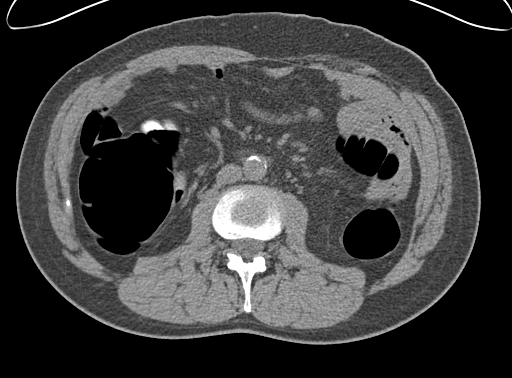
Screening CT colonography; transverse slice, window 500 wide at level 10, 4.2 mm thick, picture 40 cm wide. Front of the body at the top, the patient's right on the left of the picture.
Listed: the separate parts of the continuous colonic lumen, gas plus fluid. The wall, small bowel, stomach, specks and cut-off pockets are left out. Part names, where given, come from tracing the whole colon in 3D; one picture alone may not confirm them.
Pixels: a box is [left, top, right, bottom], an outline [x, y, x, y, ...], a point [x, y].
The fluid lies against the front wall of the bowel, so the patient is prone.
The slice lies about 6 cm above the iliac crests. Colon lumen: 5 pieces.
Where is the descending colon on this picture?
On the patient's left, [344, 211, 397, 257], 3.2 cm wide, gas only.
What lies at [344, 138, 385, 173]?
Transverse colon, 1.6 cm wide, gas only.
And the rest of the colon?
Cecum near the ascending colon, on the patient's right, [80, 121, 174, 239], 6.2 cm wide, about 5% fluid, contrast-tagged, about 300 HU, up to 12 mm deep, fluid at [139, 121, 174, 135].
Ascending colon near the cecum, on the patient's right, outline [105, 241, 131, 244, 135, 247, 126, 252, 117, 252, 105, 247, 101, 243], 0.7 cm wide, gas-filled, no fluid.
Transverse colon, on the patient's left, [379, 156, 396, 176], 1.0 cm wide, no fluid.